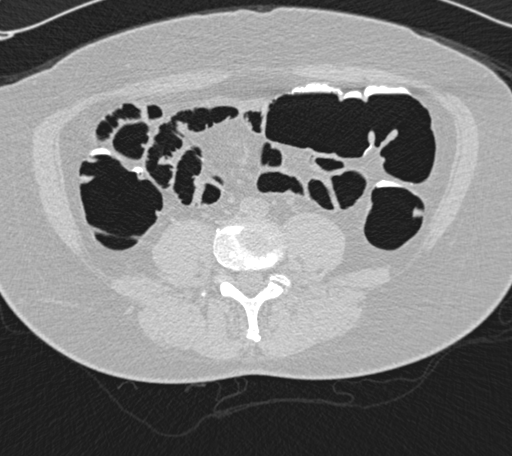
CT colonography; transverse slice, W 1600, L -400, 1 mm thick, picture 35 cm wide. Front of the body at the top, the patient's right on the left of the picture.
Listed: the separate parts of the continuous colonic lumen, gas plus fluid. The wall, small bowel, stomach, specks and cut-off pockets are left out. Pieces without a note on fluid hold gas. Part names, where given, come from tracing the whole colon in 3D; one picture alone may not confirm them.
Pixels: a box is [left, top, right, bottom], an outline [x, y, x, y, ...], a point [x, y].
The fluid lies against the anterior wall of the bowel, so the patient is prone (face down).
Height: about 2 cm above the top of the iliac crests. 3 separate pieces of colon lumen.
Ascending colon, on the patient's right, at outline [97, 149, 107, 150, 125, 170, 135, 173, 138, 181, 149, 181, 161, 196, 161, 207, 154, 210, 154, 221, 142, 233, 130, 235, 135, 242, 125, 248, 112, 248, 101, 242, 97, 234, 115, 235, 89, 223, 86, 217, 81, 185, 95, 176, 80, 173, 80, 169, 83, 162, 99, 160, 91, 153]: 4.2 cm wide, under 5% fluid, contrast-tagged, about 940 HU, up to 6 mm deep, fluid at [91, 149, 109, 156]. Transverse colon, on the patient's left, at outline [313, 83, 343, 93, 362, 92, 368, 86, 405, 89, 430, 119, 434, 152, 427, 176, 414, 182, 385, 169, 386, 158, 381, 151, 398, 136, 396, 128, 377, 146, 375, 132, 370, 129, 366, 135, 368, 145, 360, 156, 342, 156, 335, 151, 318, 151, 267, 137, 270, 104]: 4.4 cm wide, about 10% fluid, contrast-tagged, about 640 HU, fluid at outline [313, 83, 325, 84, 331, 88, 339, 89, 343, 93, 362, 92, 368, 86, 403, 88, 408, 92, 408, 95, 373, 94, 364, 98, 363, 101, 357, 98, 346, 98, 341, 101, 341, 99, 333, 93, 291, 94, 291, 91, 294, 89]. Descending colon, on the patient's left, at [365, 180, 422, 249]: 3.1 cm wide, fluid fills about 5%, tagged (810 HU), up to 6 mm deep, fluid at [376, 180, 398, 188].